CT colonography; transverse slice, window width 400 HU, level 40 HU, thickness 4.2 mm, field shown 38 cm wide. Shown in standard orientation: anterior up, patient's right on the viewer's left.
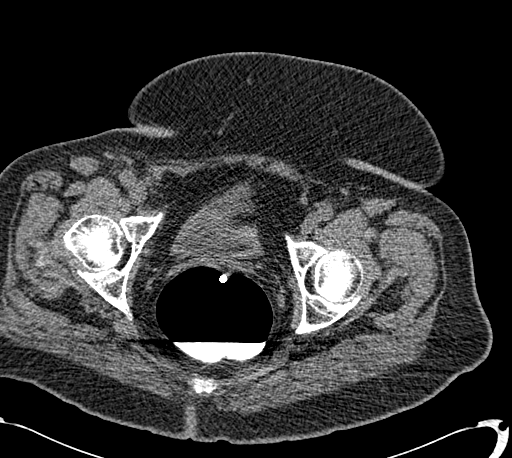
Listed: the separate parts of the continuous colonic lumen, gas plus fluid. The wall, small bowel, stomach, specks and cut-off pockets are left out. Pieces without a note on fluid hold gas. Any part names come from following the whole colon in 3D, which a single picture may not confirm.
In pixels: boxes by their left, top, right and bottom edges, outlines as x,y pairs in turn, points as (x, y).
Position: supine (lying on the back), as the fluid layers on the back side.
Height: about 14 cm below the iliac crests. One piece of colon lumen.
1. Loop of colon: (l=158, t=268, r=271, b=361); 5.8 cm wide; fluid fills about 20%, tagged bright, near 790 HU, up to 16 mm deep, fluid at (l=174, t=340, r=265, b=361).
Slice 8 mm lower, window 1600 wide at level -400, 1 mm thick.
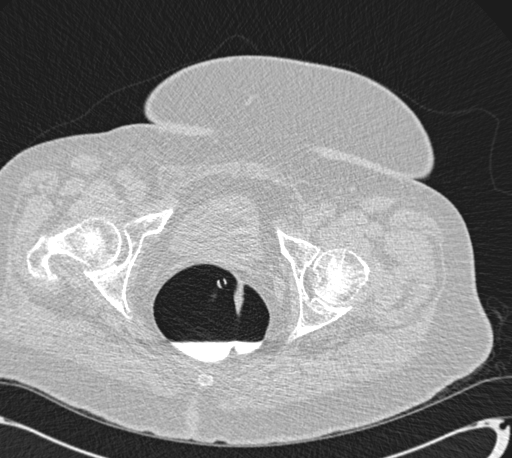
The open lumen of the colon shows in one place.
1. Loop of colon: (l=154, t=265, r=268, b=361); 5.8 cm wide; about 15% fluid, tagged bright, near 790 HU, up to 17 mm deep, fluid at (l=172, t=339, r=261, b=361).
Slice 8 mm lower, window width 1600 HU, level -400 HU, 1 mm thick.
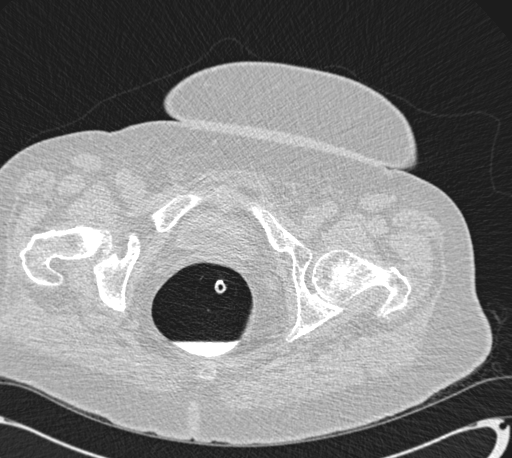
Colon lumen: one piece.
1. Loop of colon: (l=152, t=263, r=251, b=356); 6.5 cm wide; fluid fills about 10%, contrast-tagged, about 800 HU, up to 13 mm deep, fluid at (l=173, t=339, r=236, b=356).